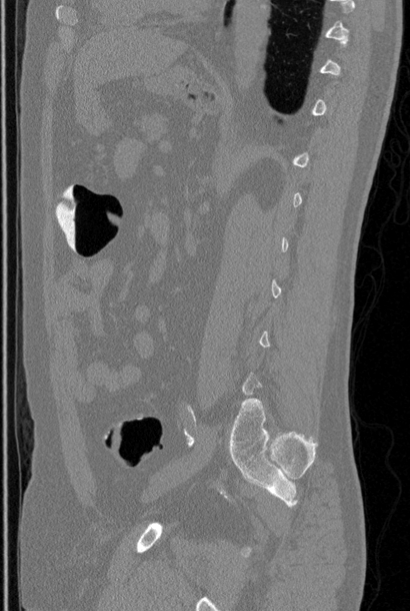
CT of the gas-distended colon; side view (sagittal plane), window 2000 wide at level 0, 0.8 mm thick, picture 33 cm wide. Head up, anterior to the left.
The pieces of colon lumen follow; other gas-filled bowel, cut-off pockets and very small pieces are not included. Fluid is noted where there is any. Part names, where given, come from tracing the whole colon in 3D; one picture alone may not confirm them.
In pixels: boxes by their left, top, right and bottom edges, outlines as x,y pairs in turn, points as (x, y).
Position: prone, as the fluid layers on the front side.
The plane lies 4 cm left of the midline. Colon lumen: 2 pieces.
| Part | Place | Width | Content |
| --- | --- | --- | --- |
| transverse colon | (l=56, t=185, r=121, b=256) | 3.8 cm | about 30% fluid, tagged bright, near 780 HU, up to 18 mm deep, fluid at (l=56, t=185, r=77, b=251) |
| sigmoid colon | (l=119, t=418, r=160, b=465) | 2.6 cm | gas |